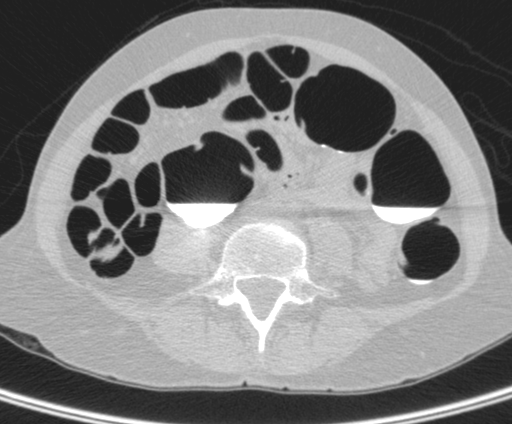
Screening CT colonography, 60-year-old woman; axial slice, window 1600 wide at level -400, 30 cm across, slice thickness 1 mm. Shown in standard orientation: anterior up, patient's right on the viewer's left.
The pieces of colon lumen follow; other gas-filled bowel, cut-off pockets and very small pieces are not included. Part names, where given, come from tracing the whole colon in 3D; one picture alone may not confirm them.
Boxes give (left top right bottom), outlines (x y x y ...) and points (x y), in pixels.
Patient supine (face up): fluid settles along the posterior wall.
Height: at the iliac crests. Colon lumen: 4 pieces.
1. Ascending colon, on the patient's right: (162 132 252 227); 4.2 cm wide; 25% of it is fluid, tagged bright, near 2130 HU, up to 20 mm deep, fluid at (168 193 237 227).
2. Transverse colon, on the patient's left: (295 65 394 150); 4.6 cm wide; gas only.
3. Transverse colon, on the patient's left: (372 131 449 223); 4.2 cm wide; about 20% fluid, contrast-tagged, about 790 HU, up to 13 mm deep, fluid at (373 202 438 223).
4. Descending colon, on the patient's left: (403 219 458 283); 2.9 cm wide; fluid fills about 5%, contrast-tagged, about 460 HU, up to 4 mm deep, fluid at (410 277 432 283).